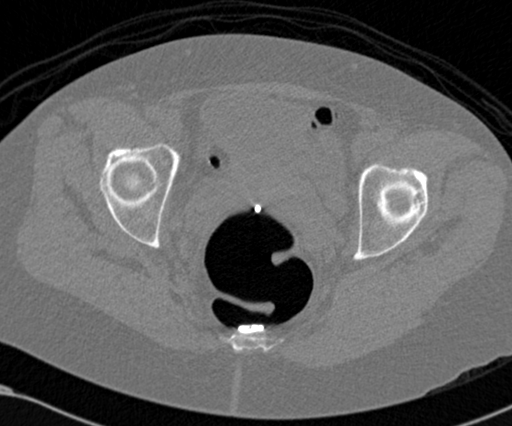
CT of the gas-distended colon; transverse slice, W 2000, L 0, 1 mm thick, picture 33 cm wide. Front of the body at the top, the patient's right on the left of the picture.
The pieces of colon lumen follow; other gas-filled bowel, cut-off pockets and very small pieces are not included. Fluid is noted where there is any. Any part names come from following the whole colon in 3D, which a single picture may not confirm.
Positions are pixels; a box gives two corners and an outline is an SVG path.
The fluid lies against the posterior wall of the bowel, so the patient is supine (face up).
The slice lies about 12 cm below the iliac crests. 2 separate pieces of colon lumen.
1. Rectum near the sigmoid colon, near the midline: outline M252 208L253 215L274 220L291 236L289 247L270 254L271 263L277 267L291 258L299 259L312 279L308 298L299 311L280 327L265 322V330L256 334L226 325L214 312V301L222 300L251 314L268 317L275 304L271 300L244 299L217 288L205 263L206 248L221 224L249 213Z; 4.2 cm wide; 5% of it is fluid, tagged bright, near 1530 HU, up to 8 mm deep, fluid at x1=235 y1=322 x2=266 y2=334.
2. Sigmoid colon, on the patient's left: x1=316 y1=108 x2=330 y2=123; 0.8 cm wide.